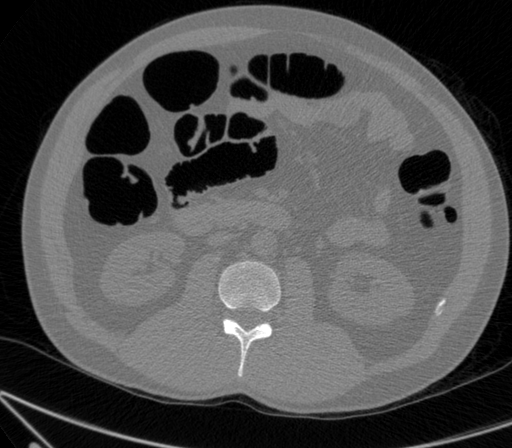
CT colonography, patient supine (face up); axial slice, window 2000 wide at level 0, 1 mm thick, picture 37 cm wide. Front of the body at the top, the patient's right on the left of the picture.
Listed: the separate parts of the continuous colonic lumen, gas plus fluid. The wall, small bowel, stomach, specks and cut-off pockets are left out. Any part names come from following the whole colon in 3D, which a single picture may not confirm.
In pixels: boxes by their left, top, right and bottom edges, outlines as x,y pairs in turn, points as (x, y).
Level: about 8 cm above the iliac crests. The open lumen of the colon shows in 8 places.
1. Ascending colon near the hepatic flexure, on the patient's right: (l=84, t=157, r=156, b=224); 3.2 cm wide; gas-filled, no fluid.
2. Transverse colon near the hepatic flexure, on the patient's right: (l=86, t=96, r=149, b=154); 3.6 cm wide; no fluid.
3. Transverse colon, on the patient's right: (l=144, t=51, r=217, b=111); 3.9 cm wide; no fluid.
4. Transverse colon, near the midline: (l=249, t=55, r=266, b=81); 1.3 cm wide; no fluid.
5. Transverse colon, on the patient's left: (l=270, t=54, r=342, b=97); 2.7 cm wide; gas-filled, no fluid.
6. Descending colon, on the patient's left: (l=399, t=151, r=449, b=192); 2.3 cm wide; filled with gas.
7. Descending colon, on the patient's left: (l=421, t=194, r=443, b=204); 0.7 cm wide; gas only.
8. Descending colon, on the patient's left: (l=445, t=207, r=455, b=221); 0.7 cm wide; gas only.